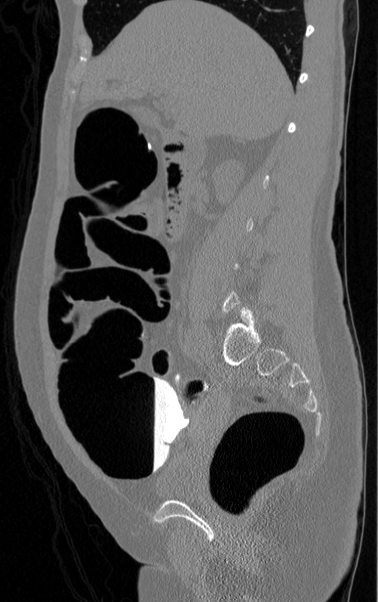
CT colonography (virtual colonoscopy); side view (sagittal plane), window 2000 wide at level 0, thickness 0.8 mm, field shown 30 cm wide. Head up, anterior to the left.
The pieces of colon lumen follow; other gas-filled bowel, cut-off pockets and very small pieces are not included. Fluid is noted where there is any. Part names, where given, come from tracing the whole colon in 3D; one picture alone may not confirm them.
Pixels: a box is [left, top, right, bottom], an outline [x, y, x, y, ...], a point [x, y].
The fluid lies against the posterior wall of the bowel, so the patient is supine (face up).
The plane lies 4 cm right of the midline. 4 separate pieces of colon lumen.
1. Colon: outline [116, 309, 127, 311, 141, 326, 136, 338, 141, 342, 141, 351, 129, 358, 133, 367, 117, 377, 140, 372, 164, 380, 176, 393, 188, 420, 169, 443, 163, 463, 138, 478, 114, 477, 104, 472, 73, 434, 59, 401, 59, 374, 62, 364, 69, 360, 63, 354, 89, 332, 95, 319]; 7.3 cm wide; about 15% fluid, tagged bright, near 1330 HU, up to 30 mm deep, fluid at [150, 377, 188, 470].
2. Colon: [75, 108, 156, 207]; 5.1 cm wide.
3. Colon: [188, 381, 207, 394]; 0.8 cm wide; a trace of fluid.
4. Colon: [210, 413, 303, 513]; 5.2 cm wide.